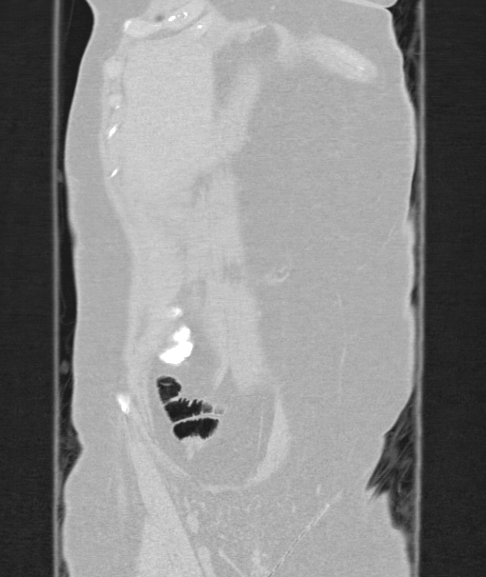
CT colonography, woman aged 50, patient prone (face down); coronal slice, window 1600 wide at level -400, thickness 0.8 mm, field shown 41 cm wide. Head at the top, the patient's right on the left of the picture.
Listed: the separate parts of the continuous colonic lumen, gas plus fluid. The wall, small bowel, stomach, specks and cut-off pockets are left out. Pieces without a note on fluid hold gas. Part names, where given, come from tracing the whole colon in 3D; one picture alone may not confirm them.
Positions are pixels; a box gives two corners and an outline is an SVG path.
The open lumen of the colon shows in one place.
| Part | Side | Place | Width | Content |
| --- | --- | --- | --- | --- |
| colon | on the patient's right | outline M183 327L189 330L187 341L192 344L191 350L182 360L178 362H167L159 355L165 352L167 349L173 348L178 344V341L175 339L174 335L179 332Z | 1.3 cm | filled with fluid, tagged (700 HU) |